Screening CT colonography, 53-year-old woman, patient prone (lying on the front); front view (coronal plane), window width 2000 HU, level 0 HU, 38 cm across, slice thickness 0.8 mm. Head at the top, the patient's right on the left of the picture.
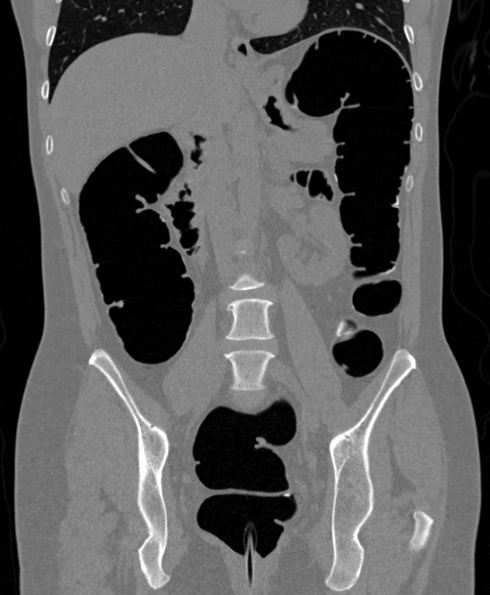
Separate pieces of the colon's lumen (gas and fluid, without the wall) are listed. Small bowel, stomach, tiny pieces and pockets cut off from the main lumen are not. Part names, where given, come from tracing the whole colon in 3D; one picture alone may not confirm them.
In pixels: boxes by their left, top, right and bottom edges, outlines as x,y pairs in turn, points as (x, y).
Colon lumen: 6 pieces.
1. Hepatic flexure running into the ascending colon, on the patient's right: outline (161,132,175,141,182,157,181,166,164,191,155,195,154,202,149,203,137,193,134,198,143,206,134,211,138,214,152,210,165,224,169,240,159,247,170,247,179,254,185,269,180,277,191,281,193,299,190,322,178,349,164,361,145,363,126,350,111,319,110,308,123,307,124,300,104,300,97,276,100,264,93,261,80,217,80,195,98,165,121,147,155,174,130,144); 5.3 cm wide; filled with gas.
2. Sigmoid colon near the rectum, across the midline: (l=193, t=402, r=295, b=491); 4.6 cm wide; filled with gas.
3. Rectum, across the midline: (l=197, t=495, r=295, b=556); 3.4 cm wide; filled with gas.
4. Descending colon running into the splenic flexure, on the patient's left: outline (342,31,389,46,403,63,412,95,409,139,402,141,409,145,409,159,390,205,397,209,398,251,391,267,366,276,354,274,366,270,351,260,351,249,363,245,352,241,354,233,348,234,341,220,343,198,356,193,339,186,335,167,344,156,337,147,345,142,334,138,341,111,361,104,344,104,346,91,333,112,314,116,299,108,293,91,292,102,286,96,309,48,314,44,317,50,321,36); 4.8 cm wide; gas, with bright residue at its wall.
5. Junction of the sigmoid and descending colon, on the patient's left: (l=333, t=331, r=382, b=376); 2.9 cm wide; gas only.
6. Descending colon, on the patient's left: (l=353, t=281, r=400, b=314); 2.3 cm wide; no fluid.